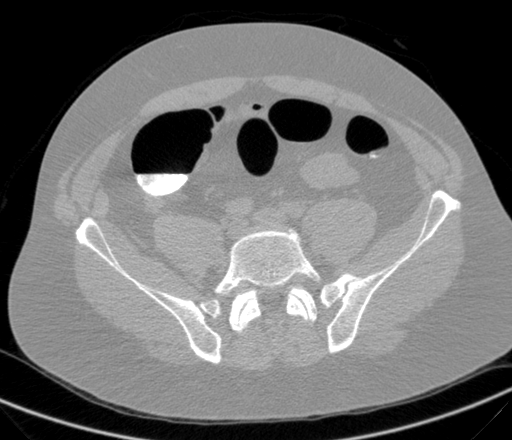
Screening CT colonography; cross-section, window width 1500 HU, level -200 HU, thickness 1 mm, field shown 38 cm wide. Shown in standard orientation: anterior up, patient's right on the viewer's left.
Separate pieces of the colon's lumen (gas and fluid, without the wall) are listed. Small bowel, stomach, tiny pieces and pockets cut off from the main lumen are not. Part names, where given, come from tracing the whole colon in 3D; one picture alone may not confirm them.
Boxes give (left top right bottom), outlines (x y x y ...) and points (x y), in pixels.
Position: supine (lying on the back), as the fluid layers on the posterior side.
The slice lies about 4 cm below the iliac crests. The open lumen of the colon shows in 4 places.
| Part | Side | Place | Width | Content |
| --- | --- | --- | --- | --- |
| cecum | on the patient's right | (132 110 212 196) | 4.8 cm | 20% of it is fluid, tagged (1280 HU), up to 22 mm deep, fluid at (135 168 188 196) |
| sigmoid colon | near the midline | (238 119 276 174) | 2.9 cm | filled with gas |
| sigmoid colon | on the patient's left | (269 100 330 140) | 3.0 cm | gas-filled, no fluid |
| junction of the sigmoid and descending colon | on the patient's left | (346 116 387 152) | 2.5 cm | gas-filled, no fluid |